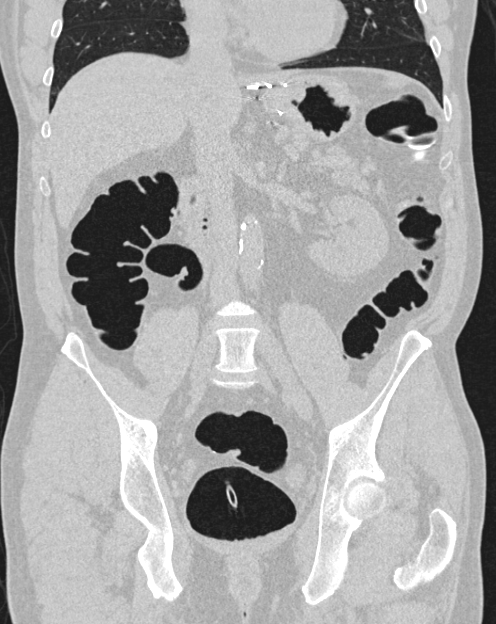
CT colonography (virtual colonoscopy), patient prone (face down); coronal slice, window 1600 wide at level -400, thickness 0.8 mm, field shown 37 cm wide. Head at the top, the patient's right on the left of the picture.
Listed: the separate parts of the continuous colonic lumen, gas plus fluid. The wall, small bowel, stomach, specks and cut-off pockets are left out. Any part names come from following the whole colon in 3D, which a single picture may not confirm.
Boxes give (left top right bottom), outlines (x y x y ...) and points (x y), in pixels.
The open lumen of the colon shows in 8 places.
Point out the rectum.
Across the midline, (187 467 295 540), 5.4 cm wide, gas-filled, no fluid.
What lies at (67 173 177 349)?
Right colic (hepatic) flexure running into the ascending colon, 3.7 cm wide, no fluid.
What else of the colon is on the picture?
Rectosigmoid region, across the midline, (196 412 286 472), 3.3 cm wide, filled with gas.
Junction of the sigmoid and descending colon, on the patient's left, outline (365 305 372 307 384 319 384 325 382 328 374 326 377 338 372 343 373 347 370 352 362 352 360 354 362 357 352 356 344 348 343 333 348 323 358 315 359 310), 2.2 cm wide, gas only.
Splenic flexure, on the patient's left, outline (407 96 415 97 421 102 424 113 434 119 435 129 416 134 408 134 409 126 407 124 388 129 385 134 397 135 403 140 398 142 387 138 384 134 376 136 367 128 366 118 369 112 392 101 407 101 405 98), 1.9 cm wide, gas-filled, no fluid.
Descending colon, on the patient's left, outline (404 271 411 272 414 280 426 292 426 299 419 306 416 306 411 300 409 302 409 309 400 305 395 315 386 315 374 303 373 299 377 294 381 292 385 293 393 279 397 278), 2.0 cm wide, gas-filled, no fluid.
Descending colon, on the patient's left, outline (414 206 422 207 429 214 438 215 440 219 439 225 436 226 433 231 432 237 434 241 425 249 418 248 416 244 423 241 423 238 405 236 399 226 406 217 405 213 400 216 399 214), 2.2 cm wide, gas-filled, no fluid.
Splenic flexure, on the patient's left, outline (430 132 435 133 433 135 434 140 428 147 418 149 409 145 413 141 413 139 410 137 414 139 419 138 423 137 425 133), 0.9 cm wide, both gas and fluid.